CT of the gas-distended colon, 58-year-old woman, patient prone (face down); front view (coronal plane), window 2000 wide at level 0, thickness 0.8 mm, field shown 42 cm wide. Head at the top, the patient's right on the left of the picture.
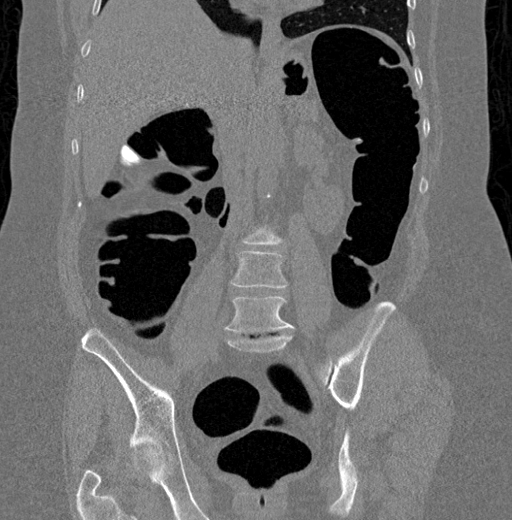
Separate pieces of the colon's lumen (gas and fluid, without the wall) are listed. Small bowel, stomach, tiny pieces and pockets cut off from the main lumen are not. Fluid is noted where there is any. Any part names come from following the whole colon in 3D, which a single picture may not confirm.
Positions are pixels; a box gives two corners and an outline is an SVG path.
9 separate pieces of colon lumen.
1. Colonic loop, on the patient's right: x1=99 y1=211 x2=195 y2=320; 5.4 cm wide.
2. Colonic loop, on the patient's right: x1=102 y1=182 x2=120 y2=197; 1.1 cm wide.
3. Colonic loop, on the patient's right: outline M192 109L203 111L211 124L205 129L212 136L211 153L217 167L210 178L202 180L195 177L208 169L207 165L175 164L157 141L159 149H154L156 156L143 157L129 145L138 161L131 164L122 161L121 149L129 145L134 133L141 134L143 127L162 115Z; 3.9 cm wide; fluid fills about 5%, tagged bright, near 1180 HU, fluid at x1=121 y1=146 x2=138 y2=160.
4. Colonic loop, on the patient's right: x1=138 y1=325 x2=163 y2=338; 0.8 cm wide.
5. Colonic loop, on the patient's right: x1=155 y1=173 x2=190 y2=193; 1.6 cm wide.
6. Colonic loop, near the midline: x1=193 y1=377 x2=258 y2=437; 4.4 cm wide.
7. Colonic loop, near the midline: x1=218 y1=431 x2=310 y2=487; 4.2 cm wide.
8. Colonic loop, on the patient's left: outline M273 366H283L290 370L298 379L305 389L310 402V407L306 410L307 411L284 401L282 393L274 386L270 379L268 371Z; 1.9 cm wide.
9. Colonic loop, on the patient's left: outline M341 28L361 30L395 51L398 62L391 64L381 55L378 64L404 71L407 82L401 86L409 87L418 106L413 113L418 114L414 125L418 152L411 167L407 206L388 255L372 265L353 254L347 255L356 266L365 268L370 277L369 298L356 307L342 303L335 294L332 256L340 251L345 239H353L347 233L348 219L353 209L362 205L353 196L354 165L368 153L359 152L356 147L364 141L361 137H347L328 113L312 60L317 36Z; 6.2 cm wide.